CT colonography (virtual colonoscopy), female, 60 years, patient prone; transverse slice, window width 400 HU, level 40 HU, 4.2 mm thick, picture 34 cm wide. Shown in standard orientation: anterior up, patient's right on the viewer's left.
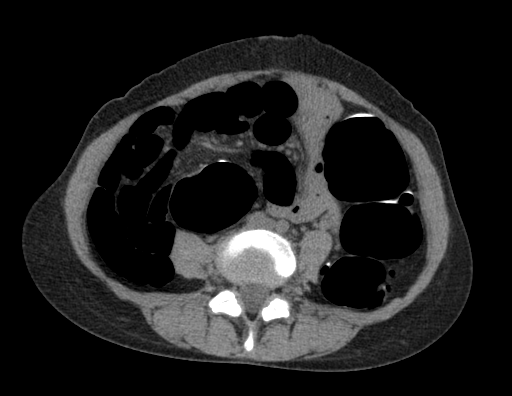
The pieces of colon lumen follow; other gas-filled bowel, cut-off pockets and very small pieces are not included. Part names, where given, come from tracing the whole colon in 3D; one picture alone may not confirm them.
Boxes give (left top right bottom), outlines (x y x y ...) and points (x y), in pixels.
Level: about 1 cm above the iliac crests. 4 separate pieces of colon lumen.
Colonic loop, on the patient's right, at (171 163 252 230): 3.7 cm wide, filled with gas. Colonic loop, on the patient's left, at (324 258 382 306): 3.0 cm wide, no fluid. Colonic loop, on the patient's left, at (325 118 406 199): 4.7 cm wide, gas-filled; some tagged residue lies along the wall. Colonic loop, on the patient's left, at (341 205 419 257): 3.4 cm wide, filled with gas.